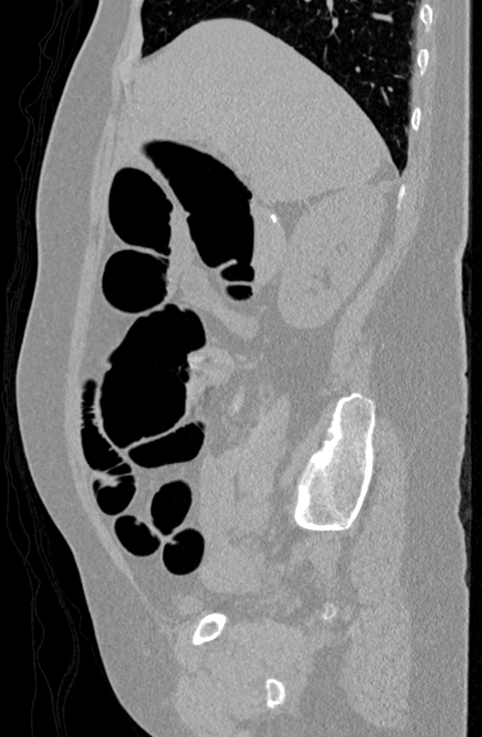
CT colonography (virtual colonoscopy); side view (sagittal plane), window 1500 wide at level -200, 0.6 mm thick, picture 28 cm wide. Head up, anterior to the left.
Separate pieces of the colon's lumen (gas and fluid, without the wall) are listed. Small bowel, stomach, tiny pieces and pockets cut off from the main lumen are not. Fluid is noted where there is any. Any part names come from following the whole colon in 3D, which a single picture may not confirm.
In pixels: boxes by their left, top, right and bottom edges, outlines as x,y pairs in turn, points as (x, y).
Position: supine, as the fluid layers on the back side.
The plane lies 6 cm right of the midline. 4 separate pieces of colon lumen.
1. Cecum: (l=100, t=304, r=204, b=447); 5.0 cm wide; fluid fills about 5%, untagged (70 HU), up to 11 mm deep, fluid at (l=184, t=364, r=202, b=413).
2. Transverse colon: (l=103, t=168, r=192, b=312); 3.5 cm wide; fluid fills about 15%, untagged (30 HU), up to 18 mm deep, fluid at (l=162, t=209, r=192, b=301).
3. Hepatic flexure running into the ascending colon: outline (154,142,175,143,207,154,228,168,250,192,246,199,249,207,254,202,263,203,275,214,285,242,283,258,256,294,252,279,229,280,222,275,223,270,238,264,236,258,215,267,203,260,187,220,191,213,147,153,146,147); 4.0 cm wide; fluid fills about 20%, not tagged, about 70 HU, up to 22 mm deep, fluid at (l=249, t=202, r=285, b=294).
4. Ascending colon: (l=228, t=285, r=251, b=299); 0.8 cm wide.